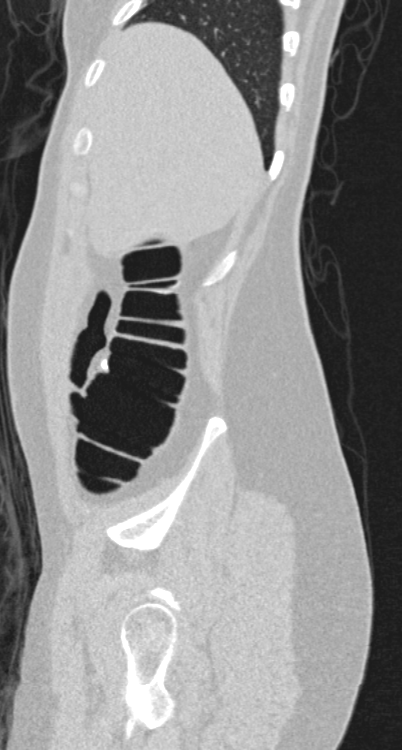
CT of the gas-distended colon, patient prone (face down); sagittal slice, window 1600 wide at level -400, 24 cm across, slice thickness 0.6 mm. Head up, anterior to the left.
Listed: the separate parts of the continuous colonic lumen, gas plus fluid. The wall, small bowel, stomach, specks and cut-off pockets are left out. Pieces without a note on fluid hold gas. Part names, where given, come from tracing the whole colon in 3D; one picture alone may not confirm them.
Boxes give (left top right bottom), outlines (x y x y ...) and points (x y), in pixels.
The plane lies 11 cm right of the midline. 6 separate pieces of colon lumen.
1. Cecum near the ascending colon: (71 337 185 458); 4.5 cm wide; under 5% fluid, tagged bright, near 830 HU, up to 5 mm deep, fluid at (102 359 109 368).
2. Cecum: outline (78 440 86 441 111 454 138 463 134 476 129 480 100 476 101 480 111 482 117 485 116 487 101 492 88 489 79 477 81 470 76 461); 1.8 cm wide.
3. Ascending colon: outline (121 320 145 322 146 324 164 325 165 327 182 329 183 338 181 342 175 342 169 341 168 339 153 338 152 336 121 332 117 330 119 321); 0.8 cm wide.
4. Ascending colon: (121 291 180 319); 1.5 cm wide.
5. Ascending colon: (122 247 179 280); 1.7 cm wide.
6. Ascending colon: (131 280 174 287); 0.3 cm wide.